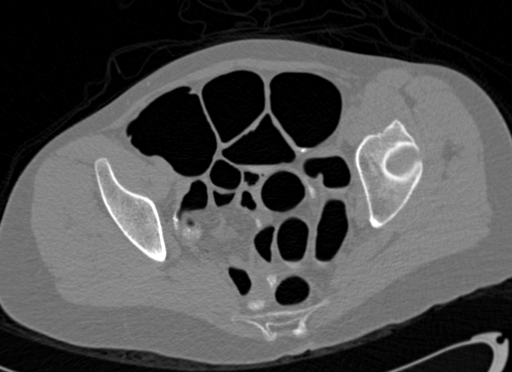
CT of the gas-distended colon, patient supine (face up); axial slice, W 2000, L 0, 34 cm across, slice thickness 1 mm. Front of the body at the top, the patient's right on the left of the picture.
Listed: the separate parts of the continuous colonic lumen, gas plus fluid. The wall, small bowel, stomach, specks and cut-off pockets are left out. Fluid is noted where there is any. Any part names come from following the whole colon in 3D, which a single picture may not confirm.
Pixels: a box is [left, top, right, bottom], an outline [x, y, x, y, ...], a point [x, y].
Level: about 12 cm below the top of the iliac crests. 9 separate pieces of colon lumen.
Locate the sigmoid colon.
Near the midline, [262, 172, 303, 210], 2.5 cm wide; on the patient's left, [278, 219, 307, 269], 1.9 cm wide, about 10% fluid, up to 7 mm deep, fluid at [285, 259, 301, 269]; on the patient's left, [305, 157, 349, 186], 1.7 cm wide; on the patient's left, [315, 201, 347, 266], 1.9 cm wide, 5% of it is fluid, up to 6 mm deep, fluid at [315, 258, 328, 266].
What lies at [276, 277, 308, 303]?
Upper rectum or lowest sigmoid colon, 1.6 cm wide.
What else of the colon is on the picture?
Cecum, on the patient's right, outline [180, 87, 189, 88, 187, 93, 197, 96, 215, 138, 208, 166, 195, 175, 178, 172, 159, 154, 143, 153, 127, 133, 130, 123, 152, 102], 4.2 cm wide.
Transverse colon, near the midline, [202, 71, 264, 141], 3.6 cm wide.
Transverse colon, near the midline, outline [267, 114, 272, 125, 294, 154, 290, 161, 280, 161, 266, 169, 256, 170, 242, 166, 223, 155, 223, 150, 253, 132], 2.6 cm wide, 5% of it is fluid, about 160 HU, up to 5 mm deep, fluid at [242, 164, 273, 170].
Transverse colon, on the patient's left, [270, 73, 340, 146], 4.2 cm wide.
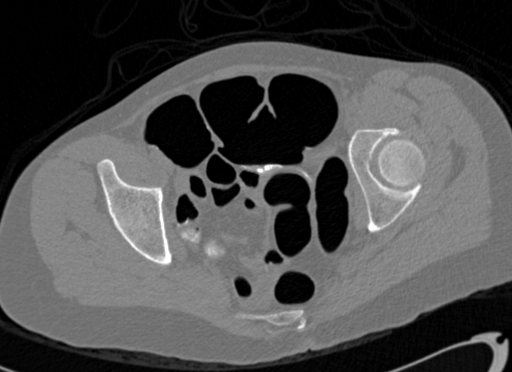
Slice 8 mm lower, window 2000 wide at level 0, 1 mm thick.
Colon lumen: 5 pieces.
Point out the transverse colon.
Near the midline, [200, 74, 337, 172], 4.0 cm wide, under 5% fluid, tagged bright, near 500 HU, up to 7 mm deep, fluid at [242, 163, 283, 172].
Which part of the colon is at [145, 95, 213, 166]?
Cecum, 3.5 cm wide.
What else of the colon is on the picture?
Sigmoid colon, on the patient's left, [264, 174, 310, 255], 2.3 cm wide.
Rectum near the sigmoid colon, [275, 272, 313, 303], 2.0 cm wide.
Sigmoid colon, on the patient's left, [316, 158, 347, 251], 2.1 cm wide.
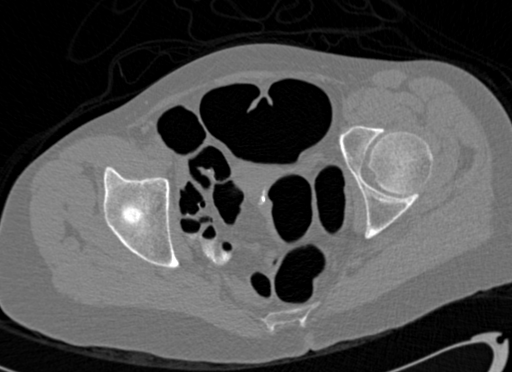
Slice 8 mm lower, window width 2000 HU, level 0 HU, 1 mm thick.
The open lumen of the colon shows in 5 places.
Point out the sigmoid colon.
On the patient's left, [268, 176, 311, 241], 2.5 cm wide; on the patient's left, [315, 167, 344, 231], 1.8 cm wide.
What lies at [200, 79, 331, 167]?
Transverse colon, 3.9 cm wide, a little fluid, up to 6 mm deep, fluid at [244, 159, 258, 167].
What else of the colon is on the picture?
Cecum, on the patient's right, [158, 106, 204, 153], 2.6 cm wide.
Rectum, [275, 246, 323, 301], 2.4 cm wide.